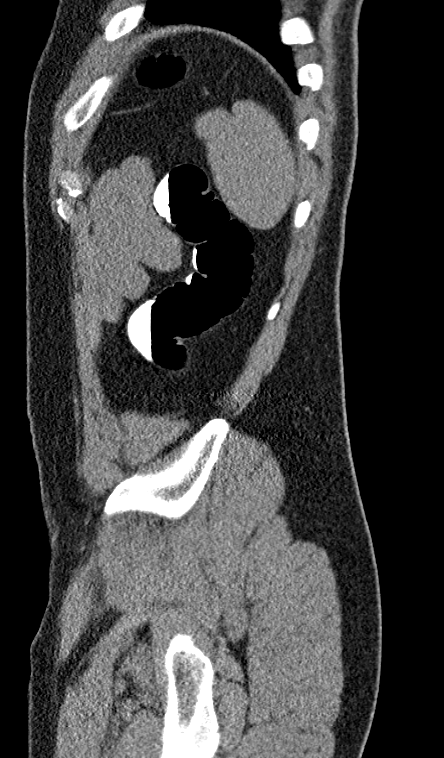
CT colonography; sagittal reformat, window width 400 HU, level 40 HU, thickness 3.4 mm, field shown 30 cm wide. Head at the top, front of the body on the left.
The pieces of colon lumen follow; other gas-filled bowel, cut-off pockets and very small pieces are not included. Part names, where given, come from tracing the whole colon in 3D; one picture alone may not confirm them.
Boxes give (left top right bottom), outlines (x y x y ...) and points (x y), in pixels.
The fluid lies against the anterior wall of the bowel, so the patient is prone (face down).
The plane lies 12 cm left of the midline. Colon lumen: 2 pieces.
Descending colon at outline (180 167 200 170 206 186 199 197 211 194 207 201 223 206 225 222 246 230 251 270 237 306 204 329 175 333 172 344 182 355 165 363 137 348 128 325 140 306 167 289 178 283 190 287 195 274 209 277 197 256 210 239 185 237 180 221 168 220 154 204 159 184): 3.2 cm wide, about 15% fluid, tagged (1030 HU), up to 20 mm deep, fluid at (154 175 174 220) and (128 300 157 357). Left colic (splenic) flexure at outline (162 57 171 58 175 63 180 62 182 65 180 72 175 75 172 80 163 83 146 81 143 79 140 76 143 73 147 63 151 61 153 66 157 68 160 64 159 59): 1.3 cm wide, no fluid.